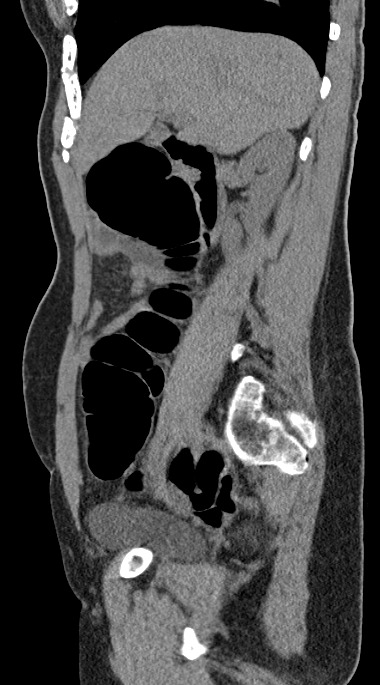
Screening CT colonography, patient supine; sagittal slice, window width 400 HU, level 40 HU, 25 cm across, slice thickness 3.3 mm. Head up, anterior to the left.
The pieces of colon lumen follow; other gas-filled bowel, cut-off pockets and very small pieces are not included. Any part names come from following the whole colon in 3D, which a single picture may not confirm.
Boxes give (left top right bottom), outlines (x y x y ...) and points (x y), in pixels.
The plane lies 4 cm right of the midline. 6 separate pieces of colon lumen.
1. Cecum: (84 362 151 478); 3.5 cm wide; gas-filled, no fluid.
2. Hepatic flexure running into the ascending colon: (88 145 197 247); 4.6 cm wide; filled with gas.
3. Cecum near the ascending colon: outline (114 337 123 337 130 340 146 354 148 362 140 369 133 369 94 355 93 351 104 339); 1.8 cm wide; gas-filled, no fluid.
4. Ascending colon near the cecum: (129 314 175 351); 2.1 cm wide; gas-filled, no fluid.
5. Ascending colon: (153 291 187 316); 1.5 cm wide; gas-filled, no fluid.
6. Ascending colon near the hepatic flexure: (168 244 194 255); 0.5 cm wide; gas only.